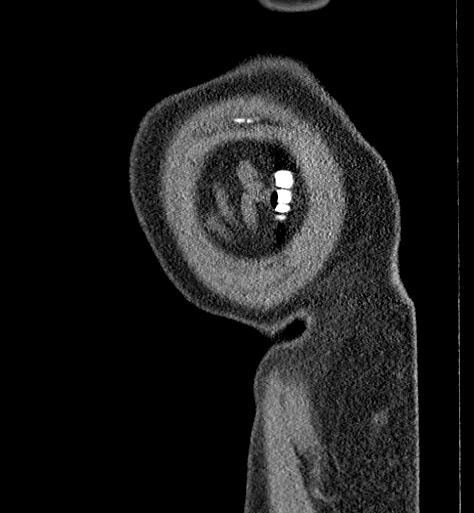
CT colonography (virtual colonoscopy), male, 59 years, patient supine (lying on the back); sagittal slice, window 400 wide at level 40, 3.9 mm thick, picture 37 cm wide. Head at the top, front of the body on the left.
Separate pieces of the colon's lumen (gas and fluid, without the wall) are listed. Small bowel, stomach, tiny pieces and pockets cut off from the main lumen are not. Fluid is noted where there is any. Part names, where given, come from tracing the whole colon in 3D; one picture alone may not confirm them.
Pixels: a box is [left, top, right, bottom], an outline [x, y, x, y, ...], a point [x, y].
The plane lies 18 cm left of the midline. One piece of colon lumen.
1. Descending colon: [274, 190, 289, 202]; 1.0 cm wide; fluid-filled, almost no gas, contrast-tagged, about 930 HU.